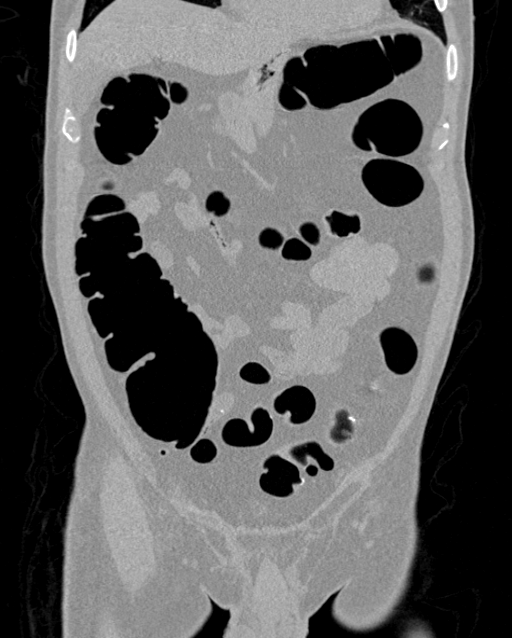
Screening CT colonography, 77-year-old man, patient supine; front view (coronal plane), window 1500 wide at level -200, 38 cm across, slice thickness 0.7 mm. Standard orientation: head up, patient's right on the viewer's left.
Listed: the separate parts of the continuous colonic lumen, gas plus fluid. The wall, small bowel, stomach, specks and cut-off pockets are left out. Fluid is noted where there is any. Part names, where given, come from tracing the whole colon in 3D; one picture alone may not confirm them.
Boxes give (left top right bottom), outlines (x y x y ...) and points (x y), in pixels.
Colon lumen: 15 pieces.
Colonic loop, on the patient's right, at outline (100 195 116 196 123 208 87 217 96 222 127 212 135 218 138 231 132 234 141 246 127 257 147 253 155 261 159 278 197 318 215 351 207 412 184 447 176 446 177 439 152 437 131 411 127 379 156 353 146 352 124 371 114 369 105 346 114 333 101 336 88 309 104 294 96 290 86 296 80 289 80 280 91 273 77 273 76 244 87 236 81 224): 5.9 cm wide. Colonic loop, on the patient's right, at (95 74 168 164): 3.7 cm wide. Colonic loop, on the patient's right, at (170 83 186 102): 1.2 cm wide. Colonic loop, on the patient's right, at (206 192 228 215): 1.2 cm wide. Colonic loop, near the midline, at (223 408 271 445): 1.8 cm wide. Colonic loop, near the midline, at (260 230 281 247): 1.3 cm wide. Colonic loop, near the midline, at (260 457 300 496): 2.0 cm wide. Colonic loop, on the patient's left, at (275 386 314 423): 2.1 cm wide. Colonic loop, on the patient's left, at outline (397 34 416 38 420 57 413 66 394 73 388 83 373 92 320 108 293 85 304 104 290 109 280 101 288 61 299 58 306 67 304 54 309 48 339 48 375 40 385 56 381 37 388 36 394 42): 4.1 cm wide. Colonic loop, on the patient's left, at (282 238 310 259): 1.5 cm wide. Colonic loop, on the patient's left, at outline (309 443 315 443 318 445 321 451 332 460 332 467 330 469 323 469 320 466 317 459 310 454 305 453 301 457 302 460 301 457 298 458 294 454 294 449 295 450 296 448 300 448 302 446 306 447): 1.0 cm wide. Colonic loop, on the patient's left, at (301 224 318 243): 1.1 cm wide. Colonic loop, on the patient's left, at (353 99 421 155): 3.8 cm wide. Colonic loop, on the patient's left, at (362 160 422 206): 3.2 cm wide. Colonic loop, on the patient's left, at (381 328 416 373): 2.3 cm wide.